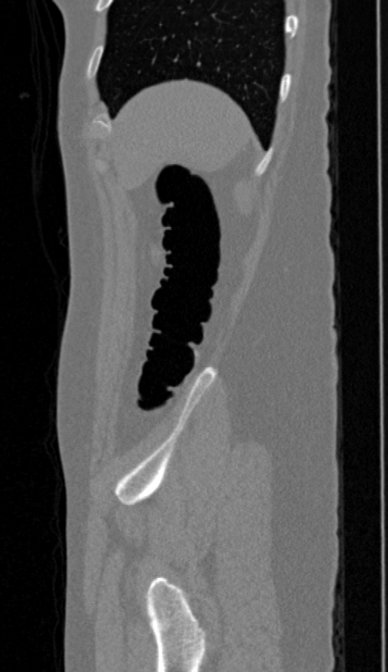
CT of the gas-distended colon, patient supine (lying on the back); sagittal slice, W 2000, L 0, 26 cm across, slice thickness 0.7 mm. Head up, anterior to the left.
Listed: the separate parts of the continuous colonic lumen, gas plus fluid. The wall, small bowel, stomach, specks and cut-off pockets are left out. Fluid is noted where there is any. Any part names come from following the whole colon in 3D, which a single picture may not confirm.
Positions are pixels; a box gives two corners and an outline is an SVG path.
The plane lies 10 cm left of the midline. The open lumen of the colon shows in one place.
Descending colon near the sigmoid colon at outline M175 164L202 179L210 193L219 233L216 280L207 300L208 317L199 323L201 339L186 342L192 351L191 368L175 386L166 385L171 395L162 404L143 408L139 405V382L148 360L147 351L154 348L150 344L153 333L162 332L153 326L158 311L152 300L162 286V279L169 278L164 270L173 266L166 257L172 251L163 245L165 231L172 227L165 226L162 220L174 202L160 201L156 185L162 170Z: 3.5 cm wide.